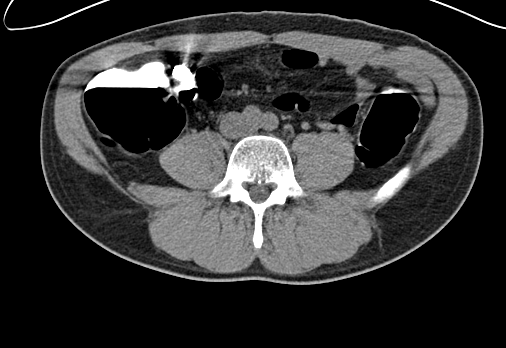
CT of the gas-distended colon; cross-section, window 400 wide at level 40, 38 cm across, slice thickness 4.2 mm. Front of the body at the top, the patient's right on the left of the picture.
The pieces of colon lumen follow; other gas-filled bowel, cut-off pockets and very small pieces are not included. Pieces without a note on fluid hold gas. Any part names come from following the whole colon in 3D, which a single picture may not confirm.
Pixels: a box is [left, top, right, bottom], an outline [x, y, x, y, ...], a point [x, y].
Position: prone (face down), as the fluid layers on the anterior side.
Level: at the top of the iliac crests. The open lumen of the colon shows in 2 places.
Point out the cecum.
On the patient's right, [85, 63, 183, 151], 4.9 cm wide, fluid fills about 25%, tagged bright, near 870 HU, up to 22 mm deep, fluid at [86, 63, 160, 91].
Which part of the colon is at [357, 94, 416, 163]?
Descending colon near the sigmoid colon, 3.2 cm wide.